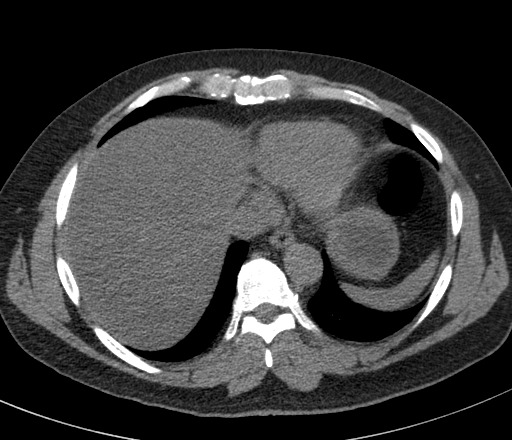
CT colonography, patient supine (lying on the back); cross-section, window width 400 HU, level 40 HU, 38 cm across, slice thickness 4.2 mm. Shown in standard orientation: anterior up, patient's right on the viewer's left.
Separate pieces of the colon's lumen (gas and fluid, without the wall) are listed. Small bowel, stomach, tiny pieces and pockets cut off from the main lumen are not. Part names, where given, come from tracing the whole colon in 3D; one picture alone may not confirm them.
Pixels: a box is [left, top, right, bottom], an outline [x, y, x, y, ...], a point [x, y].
The slice lies about 23 cm above the top of the iliac crests. The open lumen of the colon shows in one place.
1. Splenic flexure, on the patient's left: [385, 160, 419, 210]; 1.9 cm wide; gas only.